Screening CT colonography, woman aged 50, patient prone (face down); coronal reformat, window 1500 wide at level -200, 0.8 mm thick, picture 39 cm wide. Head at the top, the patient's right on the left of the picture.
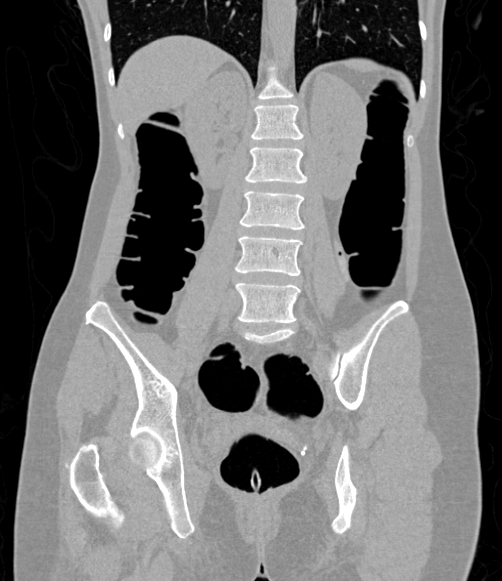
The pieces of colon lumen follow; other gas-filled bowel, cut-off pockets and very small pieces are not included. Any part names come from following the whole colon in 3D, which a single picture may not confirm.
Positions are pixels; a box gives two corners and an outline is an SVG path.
Colon lumen: 7 pieces.
Ascending colon near the cecum, on the patient's right, at x1=117 y1=124 x2=203 y2=314: 4.1 cm wide, gas-filled, no fluid. Cecum, on the patient's right, at x1=135 y1=313 x2=156 y2=323: 0.6 cm wide, gas only. Hepatic flexure, on the patient's right, at x1=150 y1=113 x2=178 y2=125: 0.7 cm wide, gas only. Rectosigmoid region at x1=199 y1=343 x2=258 y2=411: 3.6 cm wide, filled with gas. Rectum, near the midline, at x1=221 y1=435 x2=298 y2=492: 2.8 cm wide, filled with gas. Sigmoid colon, near the midline, at x1=265 y1=355 x2=322 y2=416: 3.4 cm wide, gas only. Descending colon near the left colic (splenic) flexure, on the patient's left, at x1=339 y1=81 x2=408 y2=286: 4.4 cm wide, gas only.